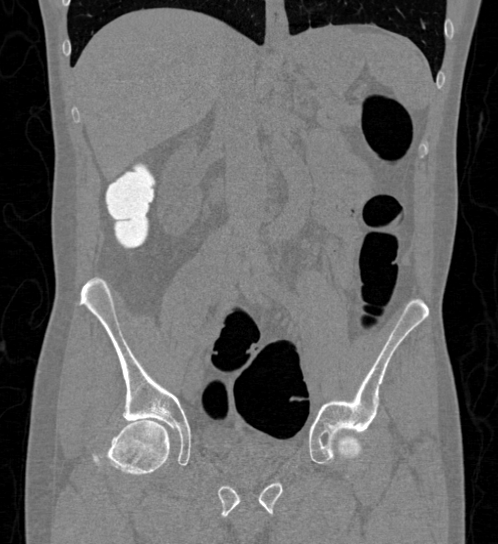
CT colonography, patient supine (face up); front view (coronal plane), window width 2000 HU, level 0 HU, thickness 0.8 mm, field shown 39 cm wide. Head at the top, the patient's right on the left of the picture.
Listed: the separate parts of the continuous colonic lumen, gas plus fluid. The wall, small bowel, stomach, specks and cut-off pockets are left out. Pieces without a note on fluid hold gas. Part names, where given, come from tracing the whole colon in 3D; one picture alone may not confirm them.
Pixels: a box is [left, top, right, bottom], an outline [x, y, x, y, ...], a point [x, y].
8 separate pieces of colon lumen.
Loop of colon, on the patient's right, at [105, 162, 155, 248]: 3.3 cm wide, filled with fluid, contrast-tagged, about 870 HU. Loop of colon, on the patient's right, at [202, 381, 227, 418]: 1.8 cm wide. Loop of colon, near the midline, at outline [238, 310, 246, 313, 251, 319, 259, 336, 245, 350, 244, 352, 249, 356, 243, 364, 232, 370, 222, 370, 212, 361, 212, 354, 218, 353, 216, 349, 213, 349, 222, 329, 226, 326, 226, 318]: 2.4 cm wide. Loop of colon, near the midline, at [234, 340, 308, 439]: 4.3 cm wide. Loop of colon, on the patient's left, at [359, 233, 397, 315]: 2.6 cm wide. Loop of colon, on the patient's left, at [362, 96, 411, 160]: 3.7 cm wide. Loop of colon, on the patient's left, at [363, 196, 401, 225]: 2.2 cm wide. Loop of colon, on the patient's left, at [363, 317, 374, 325]: 0.6 cm wide.